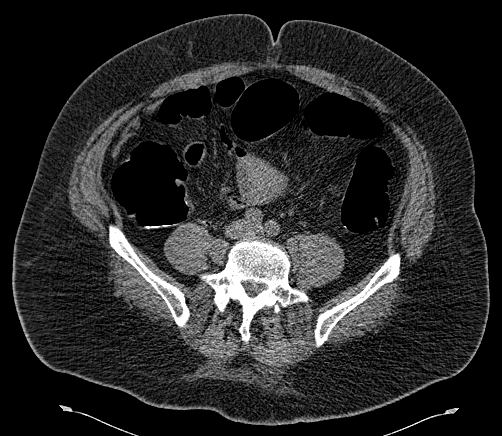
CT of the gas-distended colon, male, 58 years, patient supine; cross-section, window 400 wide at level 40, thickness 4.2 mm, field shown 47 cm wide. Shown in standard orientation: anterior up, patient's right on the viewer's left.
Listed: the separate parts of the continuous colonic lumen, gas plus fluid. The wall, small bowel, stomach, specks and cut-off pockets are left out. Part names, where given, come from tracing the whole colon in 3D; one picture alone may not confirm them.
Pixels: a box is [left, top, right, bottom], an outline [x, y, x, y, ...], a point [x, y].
The slice lies about 2 cm below the iliac crests. 4 separate pieces of colon lumen.
Cecum, on the patient's right, at [112, 143, 187, 224]: 5.1 cm wide, gas, with bright residue at its wall. Sigmoid colon, near the midline, at [233, 80, 297, 139]: 4.6 cm wide, gas only. Sigmoid colon, on the patient's left, at [306, 93, 379, 137]: 3.7 cm wide, gas-filled, no fluid. Sigmoid-descending junction, on the patient's left, at [342, 148, 392, 231]: 3.4 cm wide, gas-filled, no fluid.